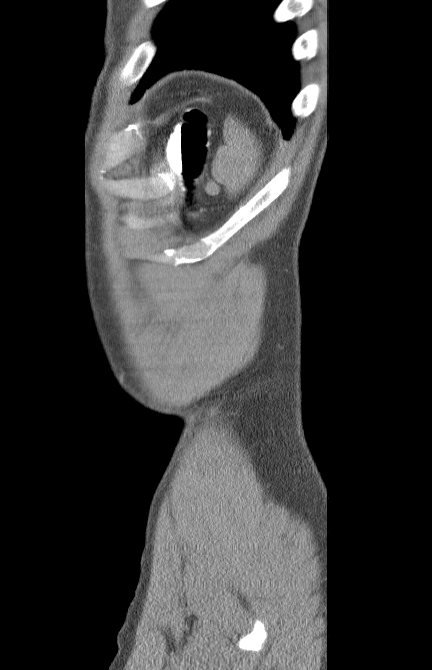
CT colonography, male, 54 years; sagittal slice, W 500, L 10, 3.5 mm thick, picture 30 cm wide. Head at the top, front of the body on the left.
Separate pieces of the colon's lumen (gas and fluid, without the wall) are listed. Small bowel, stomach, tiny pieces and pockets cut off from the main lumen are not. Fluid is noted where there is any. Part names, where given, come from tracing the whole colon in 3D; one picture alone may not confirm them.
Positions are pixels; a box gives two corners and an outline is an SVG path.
The fluid lies against the anterior wall of the bowel, so the patient is prone (lying on the front).
The plane lies 14 cm left of the midline. The open lumen of the colon shows in 2 places.
1. Descending colon near the splenic flexure: x1=168 y1=124 x2=204 y2=176; 2.4 cm wide; 35% of it is fluid, tagged bright, near 1240 HU, up to 11 mm deep, fluid at x1=168 y1=125 x2=183 y2=171.
2. Descending colon near the splenic flexure: x1=186 y1=112 x2=202 y2=121; 0.7 cm wide.